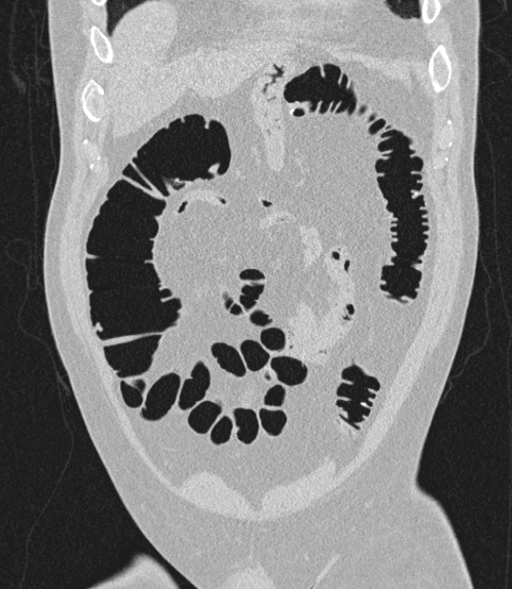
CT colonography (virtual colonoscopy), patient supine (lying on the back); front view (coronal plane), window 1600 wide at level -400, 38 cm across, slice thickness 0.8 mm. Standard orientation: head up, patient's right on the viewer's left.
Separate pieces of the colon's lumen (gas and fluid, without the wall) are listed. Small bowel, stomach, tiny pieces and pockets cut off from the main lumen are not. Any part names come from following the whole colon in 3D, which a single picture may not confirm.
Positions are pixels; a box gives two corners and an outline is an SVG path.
Colon lumen: 8 pieces.
Stretch from the ascending colon to the cecum, on the patient's right, at x1=86 y1=180 x2=180 y2=338: 5.1 cm wide, gas only. Cecum, on the patient's right, at outline M153 335L160 336L156 341V348L150 355L151 360L148 367L140 373L125 376L118 375L117 373L120 370L114 369L109 364L104 348Z: 2.5 cm wide, no fluid. Ascending colon near the hepatic flexure, on the patient's right, at x1=123 y1=164 x2=150 y2=188: 0.7 cm wide, filled with gas. Hepatic flexure, on the patient's right, at outline M190 115L201 116L206 130L211 121L221 125L230 154L228 165L222 173L218 171L219 162L210 165L209 179L164 177L168 193L164 195L133 158L158 131L168 129L177 119L184 123L185 117Z: 4.2 cm wide, gas-filled, no fluid. Left colic (splenic) flexure, on the patient's left, at outline M325 65L338 67L337 84L339 86L345 75V89H350L355 102L350 113L347 107L337 112L342 102L340 99L332 110L333 100L328 103L325 111L320 112L323 102L321 99L312 111L313 104L309 99L288 101L285 98L286 85L312 67H317L320 76L324 79L326 77Z: 2.1 cm wide, gas only. Sigmoid colon, on the patient's left, at outline M352 366L360 369L364 375L374 377L379 385L376 390L371 387L366 388L371 394H374V397L367 398L371 405L365 401L359 402L361 406L369 409V412L367 415L362 414L360 421L353 422L358 427H355L341 416L345 419L349 418L348 411L337 404L339 400L345 402L351 400L349 397L338 395L337 391L343 383L347 385L354 383L344 379L342 376L343 371Z: 1.4 cm wide, no fluid. Descending colon running into the left colic (splenic) flexure, on the patient's left, at x1=370 y1=119 x2=384 y2=133: 0.6 cm wide, no fluid. Descending colon, on the patient's left, at outline M393 130L409 140L413 152L408 155L422 163L409 172L420 175L415 181L420 188L409 191L412 199L422 196L418 208L426 212L420 216L426 221L420 223L427 226L420 262L410 265L420 272L414 298L405 293L398 299L381 288L387 283L381 279L383 267L395 264L391 243L399 239L391 228L399 220L387 208L377 179L385 173L376 163L391 156L392 148H378L392 136L382 135Z: 2.3 cm wide, gas-filled, no fluid.